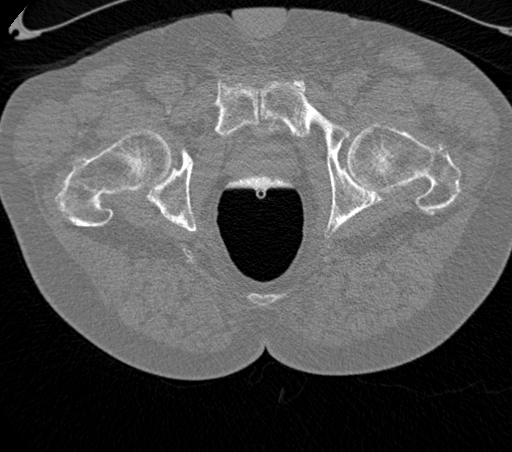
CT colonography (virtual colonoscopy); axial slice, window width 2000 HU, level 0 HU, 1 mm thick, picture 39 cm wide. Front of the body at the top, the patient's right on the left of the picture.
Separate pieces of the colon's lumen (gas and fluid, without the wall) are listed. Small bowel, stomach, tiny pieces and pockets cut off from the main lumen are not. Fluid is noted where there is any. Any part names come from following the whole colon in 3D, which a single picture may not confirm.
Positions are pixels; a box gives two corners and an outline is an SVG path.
Patient prone: fluid settles along the anterior wall.
Level: about 16 cm below the iliac crests. Colon lumen: one piece.
1. Loop of colon, near the midline: x1=217 y1=176 x2=302 y2=280; 5.6 cm wide; fluid fills about 10%, tagged bright, near 590 HU, up to 11 mm deep, fluid at x1=225 y1=176 x2=256 y2=190 and x1=266 y1=177 x2=294 y2=190.